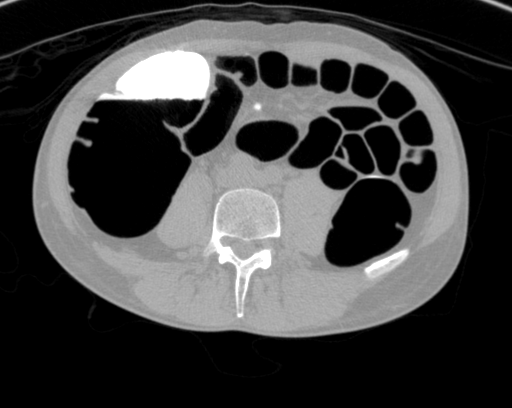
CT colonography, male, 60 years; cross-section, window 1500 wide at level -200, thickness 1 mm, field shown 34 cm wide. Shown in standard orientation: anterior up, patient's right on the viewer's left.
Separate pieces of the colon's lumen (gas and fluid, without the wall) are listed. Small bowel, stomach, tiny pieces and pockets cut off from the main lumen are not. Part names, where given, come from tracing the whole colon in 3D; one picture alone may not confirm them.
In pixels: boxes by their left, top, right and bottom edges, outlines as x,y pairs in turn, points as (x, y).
Position: prone, as the fluid layers on the anterior side.
Level: at the iliac crests. Colon lumen: 3 pieces.
1. Stretch from the ascending colon to the cecum, on the patient's right: outline (175,51,199,55,207,73,204,96,192,120,181,126,161,120,164,128,177,138,189,164,150,229,134,236,111,234,100,228,72,196,75,189,70,184,68,167,72,146,74,142,87,148,93,144,91,139,78,135,78,131,83,122,99,121,88,113,101,94,112,92,119,78,138,63); 6.5 cm wide; 25% of it is fluid, contrast-tagged, about 1020 HU, up to 37 mm deep, fluid at (l=97, t=51, r=207, b=105).
2. Sigmoid colon, near the midline: (l=237, t=121, r=297, b=160); 2.5 cm wide; filled with gas.
3. Descending colon near the sigmoid colon, on the patient's left: (l=325, t=179, r=410, b=265); 4.1 cm wide; filled with gas.